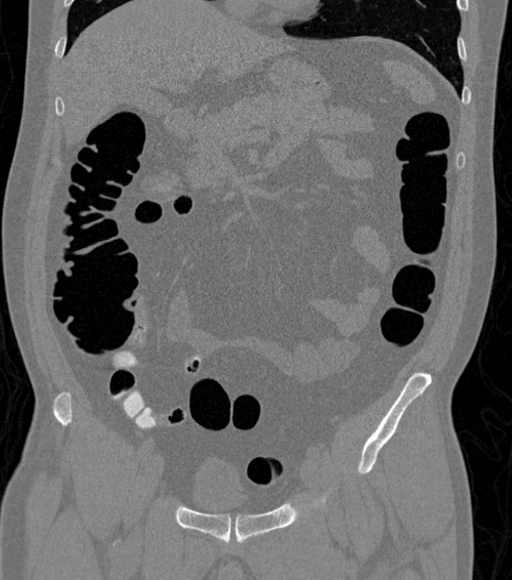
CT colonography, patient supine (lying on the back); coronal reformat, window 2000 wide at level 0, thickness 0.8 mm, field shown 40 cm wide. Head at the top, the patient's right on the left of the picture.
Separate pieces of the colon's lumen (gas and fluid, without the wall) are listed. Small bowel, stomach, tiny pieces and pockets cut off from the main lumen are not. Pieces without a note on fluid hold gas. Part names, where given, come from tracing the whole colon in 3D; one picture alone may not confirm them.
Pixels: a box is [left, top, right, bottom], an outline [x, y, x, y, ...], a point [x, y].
The open lumen of the colon shows in 8 places.
Stretch from the ascending colon to the cecum, on the patient's right, at outline [123, 112, 143, 124, 138, 168, 125, 171, 131, 175, 126, 184, 104, 182, 120, 189, 117, 197, 98, 195, 115, 202, 111, 209, 89, 204, 78, 213, 102, 215, 82, 223, 82, 230, 110, 219, 117, 233, 71, 252, 85, 255, 114, 240, 124, 242, 127, 248, 116, 254, 136, 259, 137, 284, 121, 302, 133, 324, 120, 345, 93, 353, 80, 347, 81, 339, 68, 328, 72, 315, 58, 319, 54, 300, 63, 297, 54, 291, 58, 272, 70, 277, 75, 264, 64, 257, 74, 240, 66, 234, 73, 223, 66, 209, 77, 201, 71, 185, 82, 192, 85, 187, 72, 179, 72, 167, 92, 171, 79, 152, 97, 153, 87, 137]: 4.7 cm wide. Sigmoid colon, on the patient's right, at [190, 379, 229, 429]: 3.1 cm wide. Sigmoid colon, near the midline, at [233, 395, 259, 428]: 2.0 cm wide. Sigmoid colon, near the midline, at [248, 458, 270, 483]: 1.7 cm wide. Sigmoid colon, near the midline, at [270, 459, 281, 472]: 0.5 cm wide. Junction of the sigmoid and descending colon, on the patient's left, at [381, 308, 422, 344]: 2.6 cm wide. Descending colon, on the patient's left, at [393, 265, 434, 312]: 2.8 cm wide. Descending colon running into the left colic (splenic) flexure, on the patient's left, at [396, 113, 449, 253]: 3.2 cm wide.